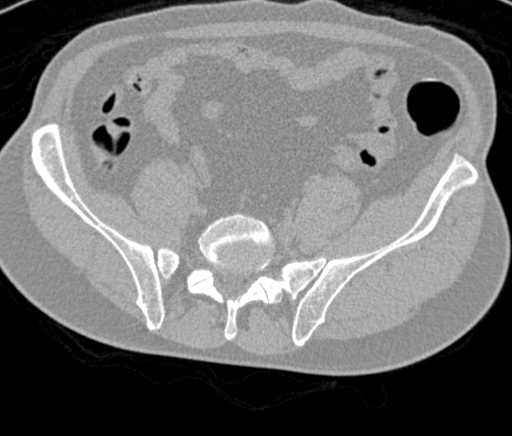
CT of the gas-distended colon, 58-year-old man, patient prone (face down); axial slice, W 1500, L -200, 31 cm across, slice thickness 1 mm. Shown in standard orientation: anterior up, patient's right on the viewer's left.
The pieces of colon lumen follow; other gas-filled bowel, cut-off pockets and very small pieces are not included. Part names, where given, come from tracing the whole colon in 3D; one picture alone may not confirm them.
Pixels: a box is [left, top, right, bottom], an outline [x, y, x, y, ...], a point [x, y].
The slice lies about 4 cm below the top of the iliac crests. The open lumen of the colon shows in one place.
| Part | Side | Place | Width | Content |
| --- | --- | --- | --- | --- |
| colonic loop | on the patient's left | [408, 82, 458, 134] | 2.9 cm | gas-filled, no fluid |